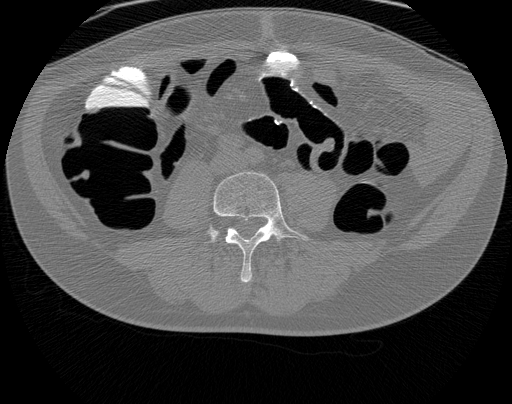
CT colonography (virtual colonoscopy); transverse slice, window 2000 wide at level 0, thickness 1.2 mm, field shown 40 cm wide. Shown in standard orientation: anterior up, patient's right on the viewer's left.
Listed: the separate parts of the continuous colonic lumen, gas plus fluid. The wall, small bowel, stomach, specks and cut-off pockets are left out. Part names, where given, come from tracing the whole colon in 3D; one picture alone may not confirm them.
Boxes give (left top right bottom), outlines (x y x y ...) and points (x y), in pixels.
Position: prone, as the fluid layers on the front side.
The slice lies about 1 cm above the iliac crests. The open lumen of the colon shows in 2 places.
1. Ascending colon near the cecum, on the patient's right: outline (122 65 137 67 146 77 148 113 144 113 155 125 156 140 149 149 114 139 99 142 151 159 150 168 139 171 150 190 123 197 129 201 154 201 151 220 135 229 103 223 90 202 92 198 80 195 71 184 87 180 90 170 84 168 68 178 62 165 67 151 83 143 78 129 92 90); 4.7 cm wide; 20% of it is fluid, tagged bright, near 780 HU, up to 40 mm deep, fluid at (85 65 148 115).
2. Descending colon near the sigmoid colon, on the patient's left: (334 184 385 232); 2.5 cm wide; no fluid.